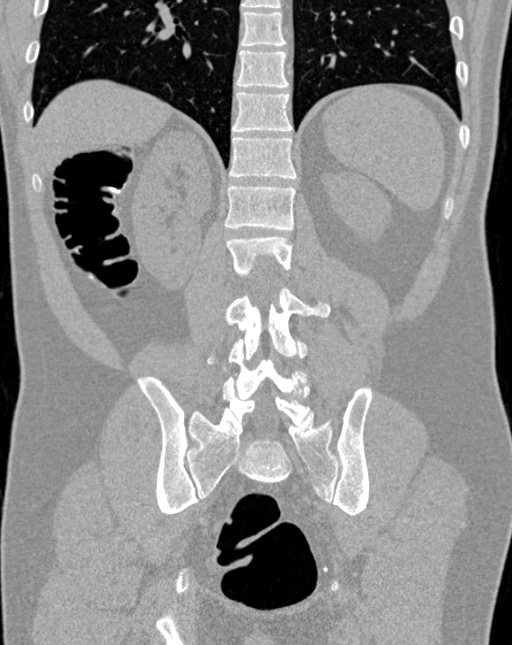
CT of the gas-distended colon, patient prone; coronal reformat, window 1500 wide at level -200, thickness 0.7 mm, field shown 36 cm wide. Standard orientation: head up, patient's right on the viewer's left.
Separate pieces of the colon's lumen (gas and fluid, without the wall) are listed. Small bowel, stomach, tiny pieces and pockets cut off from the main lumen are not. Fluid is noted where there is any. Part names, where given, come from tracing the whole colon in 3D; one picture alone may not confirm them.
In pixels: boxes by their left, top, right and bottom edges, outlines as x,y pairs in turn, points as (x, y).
The open lumen of the colon shows in 2 places.
Right colic (hepatic) flexure running into the ascending colon, on the patient's right, at outline (101,151,131,162,119,188,105,184,99,187,111,195,101,199,112,205,110,214,118,223,103,239,121,235,128,245,127,253,104,259,101,265,131,260,137,269,130,282,115,286,108,286,92,271,78,265,72,254,80,255,83,245,68,247,66,240,72,235,62,237,56,222,56,214,68,212,66,207,55,207,56,202,69,201,55,194,54,181,66,183,65,178,55,175,56,169,77,154): 3.1 cm wide, gas, with bright residue at its wall. Rectum near the sigmoid colon, near the midline, at (l=217, t=494, r=316, b=608): 4.5 cm wide.